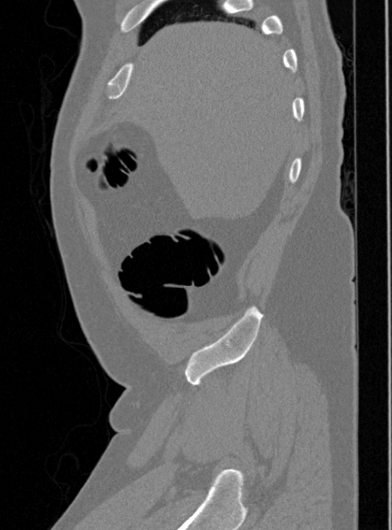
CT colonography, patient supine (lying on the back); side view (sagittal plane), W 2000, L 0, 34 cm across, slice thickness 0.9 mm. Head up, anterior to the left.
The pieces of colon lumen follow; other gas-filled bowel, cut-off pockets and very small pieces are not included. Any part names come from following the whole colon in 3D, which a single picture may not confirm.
In pixels: boxes by their left, top, right and bottom edges, outlines as x,y pairs in turn, points as (x, y).
The plane lies 12 cm right of the midline. 4 separate pieces of colon lumen.
1. Transverse colon running into the hepatic flexure: (l=88, t=160, r=96, b=170); 0.6 cm wide; gas only.
2. Hepatic flexure: outline (121,150,128,150,134,155,129,152,127,153,134,161,135,167,131,170,118,157,117,158,120,164,126,169,127,172,121,167,119,168,119,170,126,175,127,178,122,185,116,183,115,186,112,186,105,175,104,167,109,160,108,153,116,156,117,153); 1.3 cm wide; gas only.
3. Cecum near the ascending colon: outline (182,231,194,232,208,242,217,270,212,274,207,265,208,280,201,285,195,285,193,279,190,284,163,283,163,287,182,288,191,293,196,307,175,316,157,315,130,297,143,295,126,290,119,272,123,271,126,257,132,258,132,251,144,243,150,244,154,236,169,236,176,243,179,241,176,236,189,240,191,237); 3.7 cm wide; a trace of fluid.
4. Ascending colon near the cecum: (l=213, t=244, r=222, b=261); 0.5 cm wide; gas-filled, no fluid.